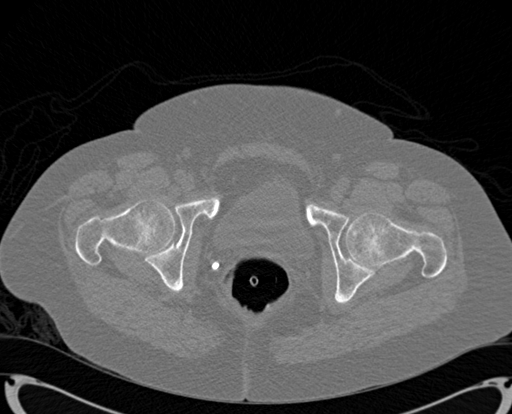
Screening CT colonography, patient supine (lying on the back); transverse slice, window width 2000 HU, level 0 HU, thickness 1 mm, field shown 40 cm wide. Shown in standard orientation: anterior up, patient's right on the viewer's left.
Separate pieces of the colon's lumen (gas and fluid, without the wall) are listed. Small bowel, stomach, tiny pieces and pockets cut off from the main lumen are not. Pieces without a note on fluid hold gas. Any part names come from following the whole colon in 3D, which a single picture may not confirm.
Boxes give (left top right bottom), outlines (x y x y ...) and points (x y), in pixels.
The slice lies about 15 cm below the top of the iliac crests. Colon lumen: one piece.
1. Rectum, near the midline: (232 260 287 311); 3.5 cm wide.